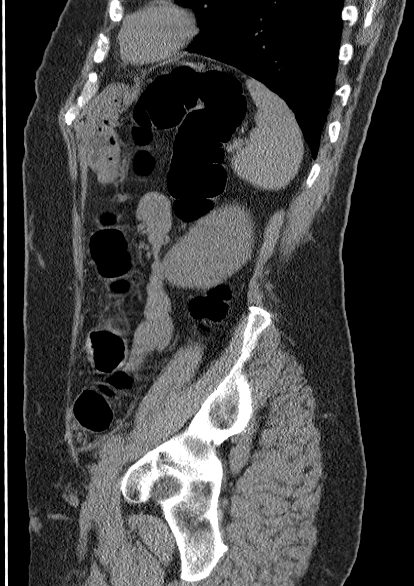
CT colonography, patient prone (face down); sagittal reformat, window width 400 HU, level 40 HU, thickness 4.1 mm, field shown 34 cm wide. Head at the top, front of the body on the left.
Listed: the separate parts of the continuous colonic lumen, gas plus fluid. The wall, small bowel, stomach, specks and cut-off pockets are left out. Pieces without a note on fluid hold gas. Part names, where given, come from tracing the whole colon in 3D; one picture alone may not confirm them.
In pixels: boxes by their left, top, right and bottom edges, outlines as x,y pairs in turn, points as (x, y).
The plane lies 8 cm left of the midline. The open lumen of the colon shows in 6 places.
1. Sigmoid colon: (l=75, t=391, r=111, b=429); 2.4 cm wide.
2. Transverse colon: (l=92, t=231, r=127, b=275); 2.5 cm wide.
3. Transverse colon: outline (94,332,111,334,121,341,123,347,121,350,111,346,107,349,107,353,109,356,114,357,117,361,117,364,110,370,102,370,97,367,96,360,99,350,94,345,94,335,92,334); 1.4 cm wide.
4. Left colic (splenic) flexure running into the transverse colon: outline (139,103,141,104,147,116,149,122,148,126,141,125,135,119,134,112); 1.0 cm wide.
5. Descending colon running into the left colic (splenic) flexure: outline (184,68,196,74,214,71,231,76,240,86,238,96,244,99,238,124,225,140,217,141,221,160,211,162,223,170,223,187,217,194,205,196,208,207,190,217,176,211,176,203,184,198,171,193,168,178,176,138,186,118,209,107,199,95,188,107,183,99,184,112,180,118,172,125,160,126,153,121,142,99,157,80); 3.8 cm wide.
6. Descending colon near the sigmoid colon: outline (219,292,225,293,227,295,226,297,218,298,224,305,222,313,216,316,211,316,205,313,204,311,203,312,196,309,195,306,199,304,198,302,211,297,214,293); 1.6 cm wide.